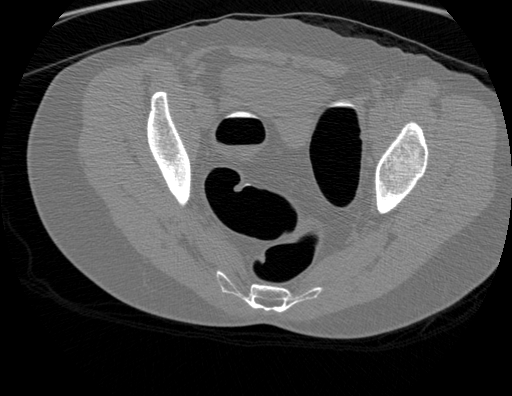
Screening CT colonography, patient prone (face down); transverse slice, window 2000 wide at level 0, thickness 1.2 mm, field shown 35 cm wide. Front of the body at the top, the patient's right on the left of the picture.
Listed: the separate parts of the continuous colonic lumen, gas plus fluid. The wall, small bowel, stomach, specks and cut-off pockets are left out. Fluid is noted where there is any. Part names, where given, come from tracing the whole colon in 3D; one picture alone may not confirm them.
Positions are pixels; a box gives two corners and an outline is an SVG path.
The slice lies about 10 cm below the iliac crests. 4 separate pieces of colon lumen.
1. Sigmoid colon, near the midline: outline M215 168L236 172L239 180L232 187L234 192L250 186L282 197L295 213L293 229H285L275 238L262 239L225 224L212 208L205 189V181Z; 3.3 cm wide.
2. Sigmoid colon, near the midline: x1=216 y1=113 x2=264 y2=144; 2.2 cm wide; about 10% fluid, tagged (940 HU), up to 4 mm deep, fluid at x1=227 y1=113 x2=253 y2=118.
3. Upper rectum or lowest sigmoid colon, near the midline: outline M307 236H312L315 239L312 245L313 254L310 263L296 275L286 280L273 281L264 279L255 272L254 265L256 262L262 265L266 261L268 249L277 245L298 243Z; 2.4 cm wide.
4. Sigmoid colon, on the patient's left: x1=310 y1=102 x2=361 y2=206; 3.5 cm wide; under 5% fluid, tagged (660 HU), up to 5 mm deep, fluid at x1=330 y1=102 x2=354 y2=109.